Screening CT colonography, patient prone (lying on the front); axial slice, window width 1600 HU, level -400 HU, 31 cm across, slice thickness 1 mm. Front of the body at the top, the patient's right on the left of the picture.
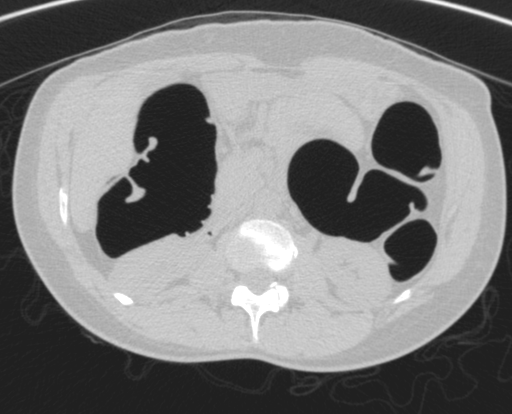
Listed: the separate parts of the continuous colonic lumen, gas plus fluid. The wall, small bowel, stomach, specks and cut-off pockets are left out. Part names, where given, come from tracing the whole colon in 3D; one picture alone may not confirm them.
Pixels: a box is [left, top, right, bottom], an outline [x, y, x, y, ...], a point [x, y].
Level: about 8 cm above the top of the iliac crests. Colon lumen: 4 pieces.
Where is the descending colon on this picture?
On the patient's left, [385, 220, 435, 280], 2.6 cm wide, filled with gas.
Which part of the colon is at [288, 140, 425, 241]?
Sigmoid colon, 3.8 cm wide, gas-filled, no fluid.
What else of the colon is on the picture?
Transverse colon running into the right colic (hepatic) flexure, on the patient's right, outline [181, 84, 201, 93, 208, 112, 204, 121, 214, 126, 215, 172, 206, 205, 209, 213, 199, 221, 200, 226, 185, 230, 184, 235, 170, 232, 111, 256, 97, 236, 99, 202, 124, 178, 130, 185, 125, 203, 137, 202, 145, 196, 146, 189, 130, 171, 140, 160, 150, 161, 148, 154, 156, 148, 158, 139, 148, 136, 146, 146, 137, 150, 134, 139, 139, 115, 146, 101, 158, 91], 4.1 cm wide, gas only.
Transverse colon near the left colic (splenic) flexure, on the patient's left, [372, 102, 440, 180], 3.7 cm wide, gas-filled, no fluid.